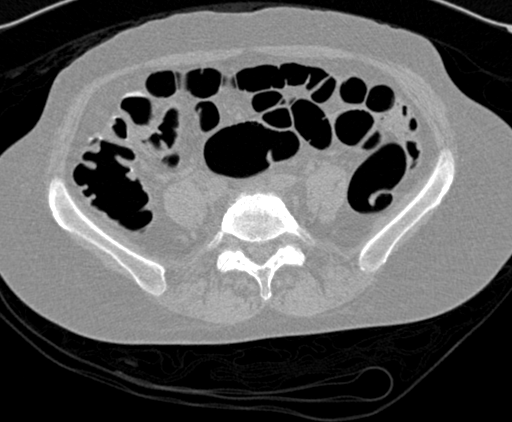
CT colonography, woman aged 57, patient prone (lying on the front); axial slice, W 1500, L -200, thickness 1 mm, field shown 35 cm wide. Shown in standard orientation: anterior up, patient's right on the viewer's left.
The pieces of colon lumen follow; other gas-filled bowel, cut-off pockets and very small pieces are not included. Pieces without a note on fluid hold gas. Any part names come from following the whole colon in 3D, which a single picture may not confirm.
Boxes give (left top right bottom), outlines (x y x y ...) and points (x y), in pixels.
Height: about 1 cm below the iliac crests. Colon lumen: 7 pieces.
Ascending colon near the cecum, on the patient's right, at outline (102 141 126 148 133 154 132 158 127 158 116 153 113 158 128 169 124 176 132 182 137 180 146 194 147 201 138 210 149 211 151 218 141 227 128 228 93 204 96 194 86 195 84 191 88 184 78 184 74 178 74 171 80 164 90 170 96 169 97 163 83 156 87 152 98 153): 2.7 cm wide. Cecum, on the patient's right, at (113 119 125 137): 0.8 cm wide. Cecum, on the patient's right, at (121 92 149 123): 1.5 cm wide, fluid fills about 15%, tagged (360 HU), up to 5 mm deep, fluid at (126 92 143 98). Sigmoid colon, near the midline, at (204 122 298 176): 3.5 cm wide. Sigmoid colon, on the patient's left, at (336 110 372 144): 2.0 cm wide. Junction of the sigmoid and descending colon, on the patient's left, at outline (389 144 397 145 403 151 405 162 403 173 392 187 383 187 371 192 367 202 373 207 382 194 389 194 391 199 378 210 356 210 348 199 352 177 365 161): 2.5 cm wide. Sigmoid colon, on the patient's left, at (364 133 378 148): 0.5 cm wide.